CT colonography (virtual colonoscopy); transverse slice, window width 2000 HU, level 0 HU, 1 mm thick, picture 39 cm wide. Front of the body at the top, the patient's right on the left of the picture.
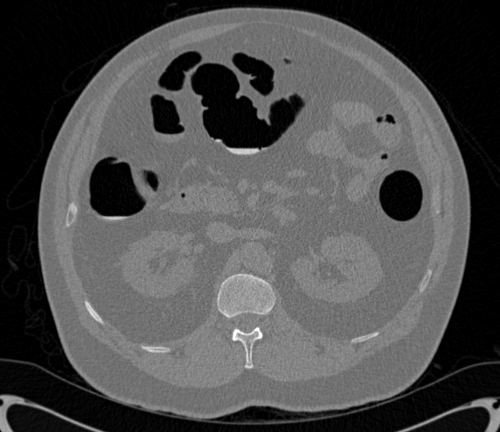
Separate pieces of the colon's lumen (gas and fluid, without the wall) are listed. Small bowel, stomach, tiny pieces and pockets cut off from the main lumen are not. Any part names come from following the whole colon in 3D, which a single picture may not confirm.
In pixels: boxes by their left, top, right and bottom edges, outlines as x,y pairs in turn, points as (x, y).
Patient supine: fluid settles along the posterior wall.
The slice lies about 9 cm above the top of the iliac crests. 4 separate pieces of colon lumen.
1. Ascending colon near the hepatic flexure, on the patient's right: (l=90, t=157, r=144, b=220); 3.5 cm wide; under 5% fluid, tagged (450 HU), up to 5 mm deep, fluid at (l=105, t=215, r=125, b=220).
2. Hepatic flexure, on the patient's right: (l=147, t=172, r=157, b=188); 0.7 cm wide; no fluid.
3. Transverse colon, across the midline: outline (204,64,217,64,230,70,238,83,234,97,246,97,255,108,256,117,268,126,275,103,283,99,290,104,290,98,295,96,302,104,293,120,265,149,234,153,221,138,211,136,204,125,203,113,209,107,203,105,203,96,192,86,193,75); 3.4 cm wide; about 5% fluid, tagged (550 HU), up to 7 mm deep, fluid at (l=227, t=146, r=263, b=154).
4. Descending colon, on the patient's left: (l=380, t=171, r=421, b=220); 3.2 cm wide; gas only.